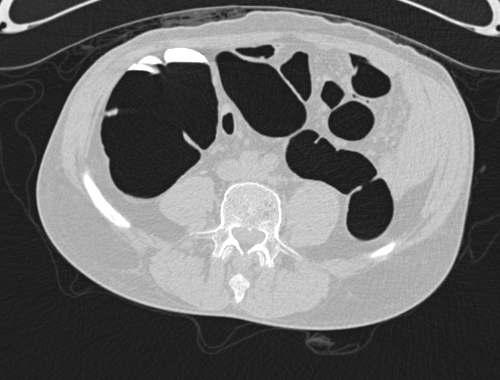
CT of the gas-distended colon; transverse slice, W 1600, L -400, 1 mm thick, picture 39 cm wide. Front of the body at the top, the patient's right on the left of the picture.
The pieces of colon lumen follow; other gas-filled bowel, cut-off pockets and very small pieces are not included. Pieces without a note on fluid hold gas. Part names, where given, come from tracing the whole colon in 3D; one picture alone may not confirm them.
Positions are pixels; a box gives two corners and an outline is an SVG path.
Patient prone (lying on the front): fluid settles along the anterior wall.
Level: at the iliac crests. The open lumen of the colon shows in 3 places.
1. Colon, on the patient's right: x1=101 y1=48 x2=217 y2=197; 6.2 cm wide; about 5% fluid, tagged bright, near 840 HU, fluid at outline M173 48H186L196 51L204 57L206 64L200 62H169L164 66L158 63L151 66L154 70L151 72V74L145 70H128L131 66L138 64L145 57L161 59L167 50Z.
2. Colon, near the midline: outline M222 52L273 68L303 105L305 119L301 126L282 136L263 134L253 128L223 86L216 60Z; 4.2 cm wide.
3. Colon, on the patient's left: outline M305 130L317 134L314 144L323 138L337 152L362 155L375 169L369 181L383 180L391 197L392 215L379 234L363 239L348 228L350 199L362 189L361 184L344 193L323 180L302 177L290 168L286 159L290 140Z; 3.4 cm wide.